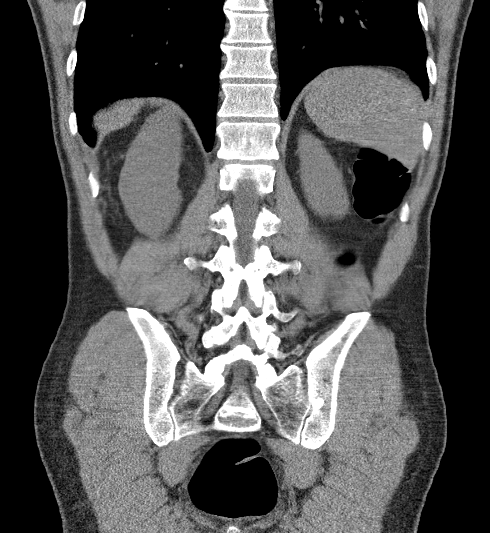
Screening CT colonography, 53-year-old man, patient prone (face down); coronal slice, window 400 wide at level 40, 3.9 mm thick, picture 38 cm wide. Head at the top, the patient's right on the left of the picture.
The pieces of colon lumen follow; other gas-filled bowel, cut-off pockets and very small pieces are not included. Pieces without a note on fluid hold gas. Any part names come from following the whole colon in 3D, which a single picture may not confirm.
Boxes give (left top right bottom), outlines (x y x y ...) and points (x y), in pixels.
The open lumen of the colon shows in 2 places.
1. Rectum, near the midline: (190 440 275 516); 4.1 cm wide.
2. Colonic loop, on the patient's left: (354 151 408 217); 3.4 cm wide.